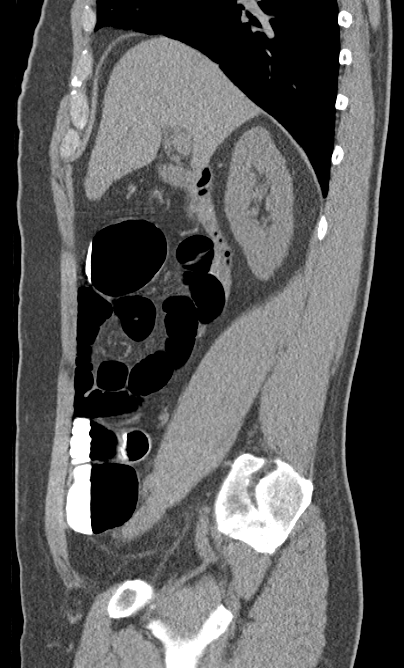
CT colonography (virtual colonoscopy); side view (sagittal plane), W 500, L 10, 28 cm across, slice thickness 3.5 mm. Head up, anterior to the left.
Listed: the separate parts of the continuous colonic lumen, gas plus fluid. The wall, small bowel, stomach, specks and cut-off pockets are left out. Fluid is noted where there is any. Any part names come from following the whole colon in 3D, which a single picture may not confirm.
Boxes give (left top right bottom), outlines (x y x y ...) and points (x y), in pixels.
Patient prone (face down): fluid settles along the front wall.
The plane lies 5 cm right of the midline. Colon lumen: 3 pieces.
Cecum at (67 465 136 533): 4.3 cm wide, about 35% fluid, tagged bright, near 1100 HU, up to 19 mm deep, fluid at (67 465 93 533). Cecum at (70 420 113 460): 2.4 cm wide, fluid fills about 55%, contrast-tagged, about 1160 HU, up to 16 mm deep, fluid at (70 420 92 460). Transverse colon at (86 221 165 294): 4.6 cm wide, about 5% fluid, tagged bright, near 760 HU, up to 5 mm deep, fluid at (86 243 92 280).